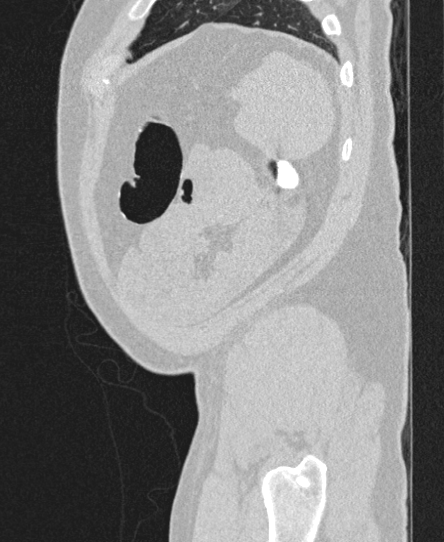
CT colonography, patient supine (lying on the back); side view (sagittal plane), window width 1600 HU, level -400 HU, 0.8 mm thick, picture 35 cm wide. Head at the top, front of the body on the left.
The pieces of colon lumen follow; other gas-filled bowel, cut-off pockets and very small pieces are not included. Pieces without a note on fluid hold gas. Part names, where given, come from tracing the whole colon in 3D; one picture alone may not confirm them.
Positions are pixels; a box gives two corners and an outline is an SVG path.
The plane lies 13 cm left of the midline. 2 separate pieces of colon lumen.
1. Transverse colon: outline M149 123L161 124L173 131L184 162L175 193L163 212L148 221L137 222L121 209L120 198L122 185L127 182L134 189L137 186L135 178L141 176L134 166L136 142Z; 3.7 cm wide.
2. Descending colon: x1=274 y1=162 x2=297 y2=181; 1.2 cm wide; fluid-filled, almost no gas, tagged (1210 HU).